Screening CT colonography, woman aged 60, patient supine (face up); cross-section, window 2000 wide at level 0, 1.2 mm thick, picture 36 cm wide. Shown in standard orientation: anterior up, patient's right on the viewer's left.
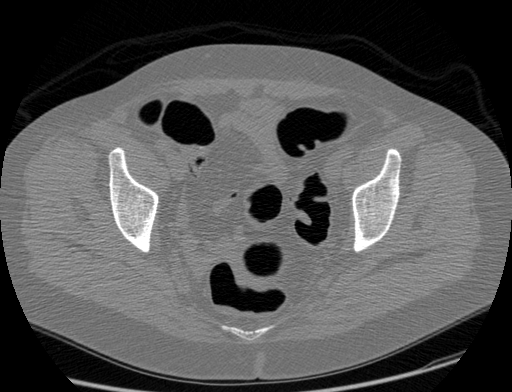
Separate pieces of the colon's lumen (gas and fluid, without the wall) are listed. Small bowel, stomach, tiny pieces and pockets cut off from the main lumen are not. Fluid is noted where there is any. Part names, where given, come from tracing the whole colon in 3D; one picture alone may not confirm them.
In pixels: boxes by their left, top, right and bottom edges, outlines as x,y pairs in turn, points as (x, y).
Height: about 12 cm below the top of the iliac crests. The open lumen of the colon shows in 7 places.
1. Cecum, on the patient's right: (l=140, t=101, r=160, b=123); 1.2 cm wide.
2. Cecum, on the patient's right: (l=162, t=101, r=213, b=147); 2.7 cm wide.
3. Rectum near the sigmoid colon, near the midline: outline (222,263,229,267,233,282,242,292,248,289,263,294,276,290,284,296,282,302,275,309,261,311,242,310,229,304,215,303,210,276,215,266); 1.8 cm wide.
4. Rectum, near the midline: (l=245, t=245, r=279, b=274); 2.1 cm wide.
5. Sigmoid colon, near the midline: (l=250, t=185, r=281, b=219); 1.9 cm wide.
6. Sigmoid colon, on the patient's left: outline (301,108,326,114,337,113,344,118,345,122,340,134,336,137,327,140,313,139,312,148,298,143,296,146,302,151,302,154,298,156,289,154,283,148,277,130,280,122,289,113); 2.4 cm wide.
7. Sigmoid colon, on the patient's left: outline (316,173,318,181,325,187,325,194,311,195,311,200,316,203,327,203,329,212,325,237,316,243,312,243,302,237,295,228,297,220,307,226,310,226,313,222,308,213,301,207,297,207,296,202,301,198,300,194,306,187,305,181); 1.4 cm wide.